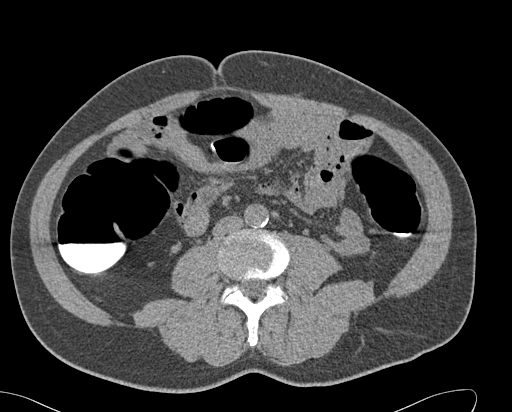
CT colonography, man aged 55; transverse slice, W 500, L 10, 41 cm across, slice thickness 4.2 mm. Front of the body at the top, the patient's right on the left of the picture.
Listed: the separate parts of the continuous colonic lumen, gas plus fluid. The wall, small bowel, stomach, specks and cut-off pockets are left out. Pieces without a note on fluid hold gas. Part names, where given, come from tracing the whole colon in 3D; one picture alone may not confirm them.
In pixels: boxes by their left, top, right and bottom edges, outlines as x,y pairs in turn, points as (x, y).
Patient supine (lying on the back): fluid settles along the back wall.
Level: about 2 cm above the top of the iliac crests. 5 separate pieces of colon lumen.
1. Colonic loop, on the patient's right: (l=59, t=159, r=168, b=272); 4.7 cm wide; 20% of it is fluid, tagged bright, near 670 HU, up to 26 mm deep, fluid at (l=63, t=240, r=120, b=272).
2. Colonic loop, on the patient's right: outline (148,161,155,162,166,167,173,175,174,185,172,187,168,186,145,163); 1.0 cm wide.
3. Colonic loop, on the patient's right: (l=186, t=100, r=249, b=132); 2.5 cm wide.
4. Colonic loop, near the midline: (l=215, t=139, r=245, b=164); 1.7 cm wide; 5% of it is fluid, up to 4 mm deep, fluid at (l=231, t=160, r=240, b=164).
5. Colonic loop, on the patient's left: outline (363,158,383,162,412,181,412,193,419,212,416,225,409,235,394,234,373,216,375,205,362,189,354,172,355,165); 3.4 cm wide; a little fluid, contrast-tagged, about 370 HU, up to 5 mm deep, fluid at (l=393, t=231, r=410, b=236).